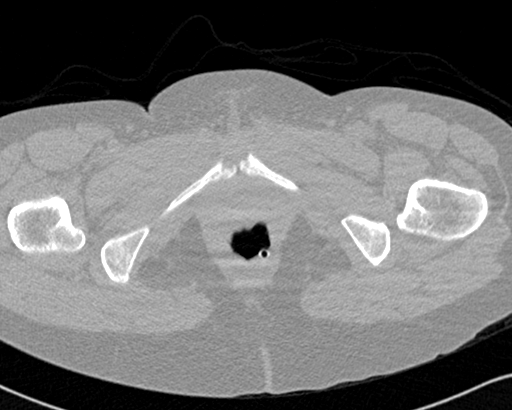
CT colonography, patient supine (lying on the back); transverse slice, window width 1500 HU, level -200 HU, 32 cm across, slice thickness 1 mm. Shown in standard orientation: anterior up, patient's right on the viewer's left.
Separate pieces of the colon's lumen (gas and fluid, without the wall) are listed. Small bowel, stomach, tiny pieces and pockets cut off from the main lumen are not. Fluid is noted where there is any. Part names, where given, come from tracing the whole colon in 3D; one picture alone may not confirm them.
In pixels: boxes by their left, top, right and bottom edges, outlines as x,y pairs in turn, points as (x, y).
Height: about 19 cm below the iliac crests. The open lumen of the colon shows in one place.
Rectum, near the midline, at outline (257,225,263,226,265,228,265,233,267,235,269,244,266,247,261,247,256,254,246,258,234,250,232,246,233,238,234,235,243,231,249,232): 1.5 cm wide.